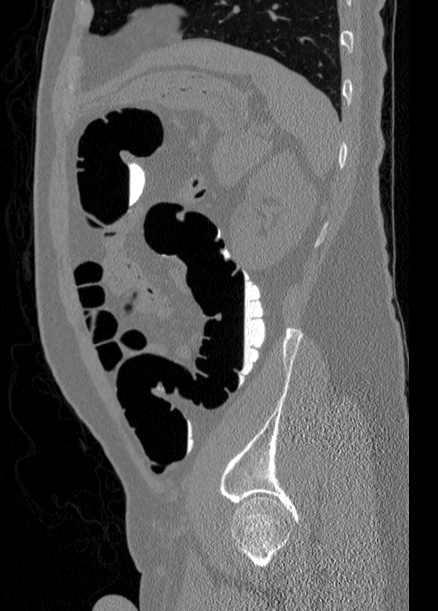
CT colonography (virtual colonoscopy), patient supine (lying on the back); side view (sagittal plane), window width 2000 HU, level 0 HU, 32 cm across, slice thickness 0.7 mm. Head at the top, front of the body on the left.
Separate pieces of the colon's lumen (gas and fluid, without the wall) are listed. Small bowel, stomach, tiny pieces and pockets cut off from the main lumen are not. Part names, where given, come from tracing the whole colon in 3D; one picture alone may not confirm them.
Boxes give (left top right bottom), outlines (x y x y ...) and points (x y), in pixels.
The plane lies 9 cm left of the midline. The open lumen of the colon shows in 2 places.
Transverse colon near the left colic (splenic) flexure at (77 108 162 223): 4.2 cm wide, 10% of it is fluid, contrast-tagged, about 1350 HU, up to 14 mm deep, fluid at (124 160 143 209). Stretch from the sigmoid colon to the descending colon at outline (162 203 182 207 174 215 178 221 198 213 215 226 213 241 221 239 228 253 223 261 235 265 230 275 245 272 259 290 264 338 242 384 233 391 224 386 227 396 217 406 196 404 177 386 166 392 159 380 150 387 152 395 170 404 170 412 176 408 190 423 192 440 188 453 156 472 152 466 161 465 146 453 118 399 119 369 129 358 150 354 183 367 194 381 196 373 206 378 196 365 197 358 207 358 200 353 203 339 211 338 204 327 209 319 222 320 220 312 207 315 196 301 183 260 147 243 146 216): 3.6 cm wide, about 10% fluid, tagged bright, near 1010 HU, up to 21 mm deep, fluid at (219 248 228 256), (236 273 264 386) and (186 424 192 453).